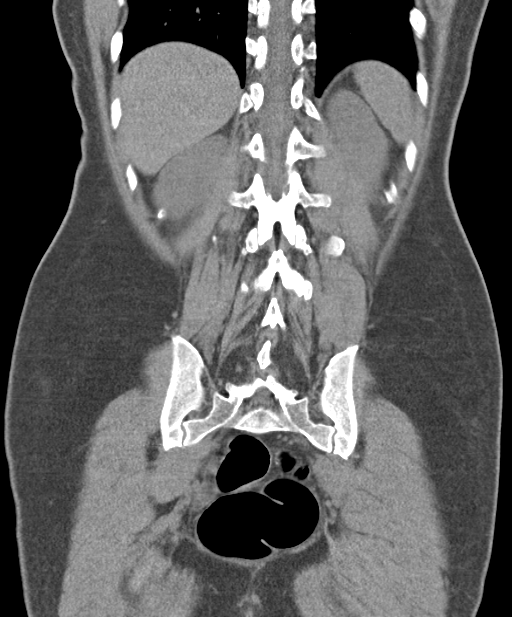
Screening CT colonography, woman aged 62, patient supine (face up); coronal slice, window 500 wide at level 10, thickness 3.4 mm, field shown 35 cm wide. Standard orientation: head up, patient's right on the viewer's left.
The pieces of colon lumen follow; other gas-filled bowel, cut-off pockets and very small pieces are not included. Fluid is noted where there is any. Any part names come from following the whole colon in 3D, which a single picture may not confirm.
Boxes give (left top right bottom), outlines (x y x y ...) and points (x y), in pixels.
2 separate pieces of colon lumen.
1. Rectum near the sigmoid colon, across the midline: (199 481 317 557); 3.9 cm wide.
2. Sigmoid colon near the rectum, near the midline: (218 437 268 490); 2.6 cm wide.